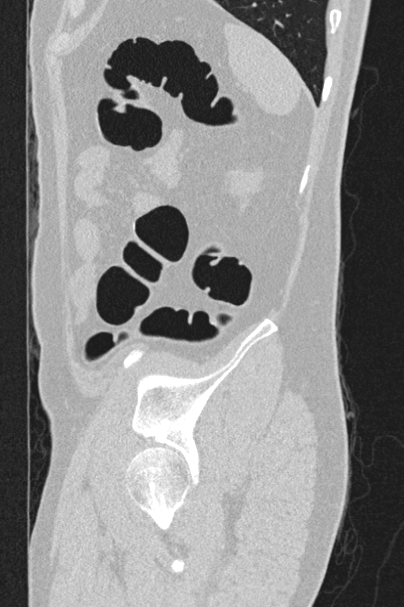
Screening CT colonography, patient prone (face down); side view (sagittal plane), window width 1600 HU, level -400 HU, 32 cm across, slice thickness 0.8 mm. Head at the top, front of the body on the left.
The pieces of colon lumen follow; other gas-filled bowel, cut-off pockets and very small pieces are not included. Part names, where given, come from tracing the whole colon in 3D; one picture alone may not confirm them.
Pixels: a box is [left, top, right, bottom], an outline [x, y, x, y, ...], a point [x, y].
The plane lies 10 cm left of the midline. The open lumen of the colon shows in 8 places.
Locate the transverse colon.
[98, 99, 161, 149], 3.0 cm wide, filled with gas.
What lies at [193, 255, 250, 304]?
Descending colon, 3.0 cm wide, no fluid.
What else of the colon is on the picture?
Sigmoid colon, [86, 333, 113, 358], 1.5 cm wide, filled with gas.
Sigmoid colon, [97, 266, 148, 323], 3.3 cm wide, no fluid.
Descending colon running into the left colic (splenic) flexure, outline [137, 38, 156, 45, 180, 41, 190, 46, 197, 59, 208, 64, 210, 70, 204, 79, 212, 75, 217, 85, 210, 108, 221, 98, 228, 99, 232, 121, 208, 124, 190, 118, 183, 108, 184, 94, 180, 91, 173, 96, 164, 89, 168, 79, 165, 75, 157, 86, 127, 74, 127, 90, 134, 91, 134, 98, 110, 85, 104, 74, 112, 69, 108, 60, 121, 43, 131, 39, 135, 44], 3.0 cm wide, no fluid.
Sigmoid colon, outline [129, 243, 136, 244, 160, 264, 161, 268, 159, 270, 157, 279, 148, 279, 138, 273, 125, 261, 124, 250], 1.6 cm wide, gas only.
Sigmoid colon, [136, 206, 187, 260], 3.5 cm wide, no fluid.
Junction of the sigmoid and descending colon, [141, 307, 216, 340], 2.2 cm wide, gas-filled, no fluid.